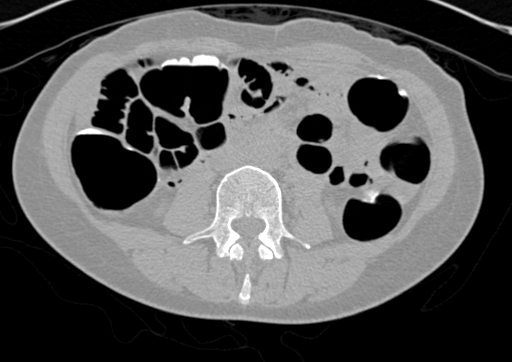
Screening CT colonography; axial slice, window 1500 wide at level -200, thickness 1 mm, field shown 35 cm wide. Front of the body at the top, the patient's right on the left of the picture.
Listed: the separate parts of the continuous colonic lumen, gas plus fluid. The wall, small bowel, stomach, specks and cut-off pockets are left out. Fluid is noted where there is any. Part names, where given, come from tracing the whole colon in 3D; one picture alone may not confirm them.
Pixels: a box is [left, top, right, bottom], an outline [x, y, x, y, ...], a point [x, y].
Patient prone (lying on the front): fluid settles along the front wall.
Height: about 3 cm above the top of the iliac crests. 5 separate pieces of colon lumen.
Ascending colon, on the patient's right, at [72, 135, 155, 209]: 4.2 cm wide, gas, with bright residue at its wall. Transverse colon, on the patient's right, at [140, 55, 227, 123]: 3.2 cm wide, about 10% fluid, tagged (650 HU), up to 10 mm deep, fluid at [163, 55, 224, 69]. Descending colon, on the patient's left, at [343, 195, 400, 240]: 2.5 cm wide, gas, with bright residue at its wall. Transverse colon, on the patient's left, at [348, 75, 407, 130]: 3.2 cm wide, under 5% fluid, contrast-tagged, about 360 HU, up to 3 mm deep, fluid at [371, 75, 385, 79]. Transverse colon, on the patient's left, at [381, 141, 429, 182]: 2.4 cm wide.
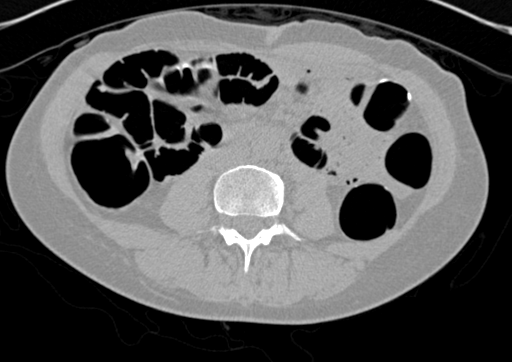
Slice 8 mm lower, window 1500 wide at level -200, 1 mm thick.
The open lumen of the colon shows in 7 places.
Ascending colon, on the patient's right, at [71, 135, 148, 207]: 3.6 cm wide. Ascending colon, on the patient's right, at [74, 114, 108, 133]: 1.3 cm wide. Transverse colon, on the patient's right, at outline [183, 64, 189, 65, 189, 70, 194, 87, 192, 87, 187, 92, 182, 93, 179, 91, 168, 91, 165, 82, 165, 76, 175, 71, 178, 71, 181, 79, 184, 74, 184, 67, 182, 66]: 1.1 cm wide, a trace of fluid. Descending colon, on the patient's left, at [340, 184, 395, 239]: 3.5 cm wide. Transverse colon, on the patient's left, at [352, 85, 363, 104]: 0.7 cm wide. Transverse colon, on the patient's left, at [364, 79, 406, 130]: 2.2 cm wide. Transverse colon, on the patient's left, at [386, 133, 431, 187]: 3.0 cm wide.
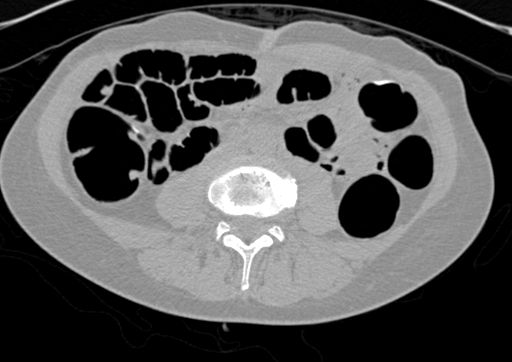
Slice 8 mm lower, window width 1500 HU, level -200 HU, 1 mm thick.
4 separate pieces of colon lumen.
Ascending colon, on the patient's right, at [67, 107, 143, 200]: 3.3 cm wide. Descending colon, on the patient's left, at [339, 175, 398, 237]: 3.7 cm wide. Transverse colon, on the patient's left, at [359, 80, 416, 131]: 2.7 cm wide, fluid fills about 5%, tagged bright, near 560 HU, up to 4 mm deep, fluid at [373, 80, 391, 85]. Transverse colon, on the patient's left, at [388, 136, 432, 188]: 2.9 cm wide.